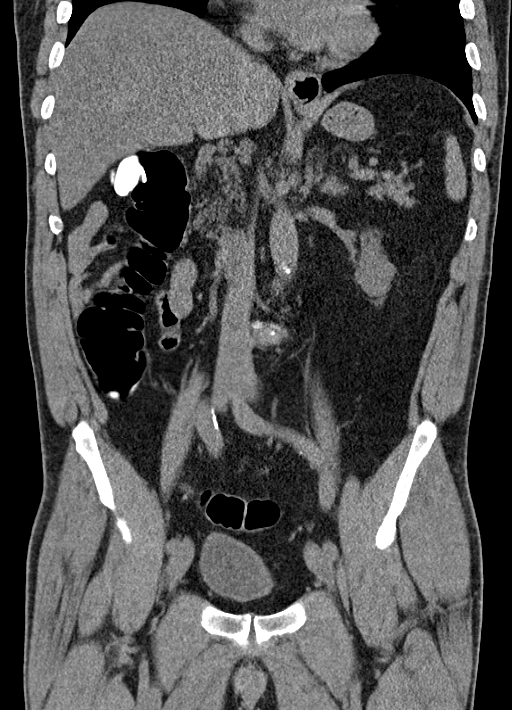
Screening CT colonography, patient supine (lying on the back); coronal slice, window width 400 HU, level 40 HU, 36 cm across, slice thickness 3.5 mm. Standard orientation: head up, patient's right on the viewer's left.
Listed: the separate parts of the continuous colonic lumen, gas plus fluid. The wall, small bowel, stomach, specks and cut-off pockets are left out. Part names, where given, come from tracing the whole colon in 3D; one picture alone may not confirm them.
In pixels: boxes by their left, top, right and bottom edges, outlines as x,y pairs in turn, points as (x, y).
6 separate pieces of colon lumen.
| Part | Side | Place | Width | Content |
| --- | --- | --- | --- | --- |
| loop of colon | on the patient's right | (l=78, t=296, r=142, b=396) | 3.3 cm | a trace of fluid |
| loop of colon | on the patient's right | (l=126, t=271, r=148, b=291) | 0.9 cm | filled with gas |
| loop of colon | on the patient's right | (l=128, t=151, r=188, b=249) | 3.0 cm | gas-filled; some tagged residue lies along the wall |
| loop of colon | on the patient's right | outline (137,250,151,258,156,259,157,261,163,264,164,271,160,281,156,282,148,279,130,262,132,258,135,256) | 1.4 cm | no fluid |
| loop of colon | near the midline | (l=207, t=495, r=242, b=527) | 1.7 cm | filled with gas |
| loop of colon | near the midline | (l=246, t=502, r=277, b=527) | 1.6 cm | no fluid |